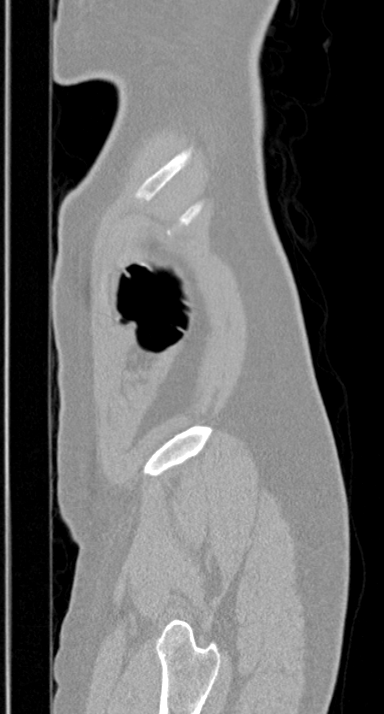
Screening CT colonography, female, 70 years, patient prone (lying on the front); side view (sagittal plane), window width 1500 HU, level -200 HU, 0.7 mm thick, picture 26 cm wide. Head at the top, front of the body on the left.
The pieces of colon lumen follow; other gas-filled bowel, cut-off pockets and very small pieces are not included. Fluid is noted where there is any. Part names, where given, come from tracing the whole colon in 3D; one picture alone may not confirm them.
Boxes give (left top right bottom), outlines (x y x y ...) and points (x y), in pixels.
The plane lies 13 cm right of the midline. Colon lumen: one piece.
1. Transverse colon: (117 265 187 351); 3.6 cm wide.